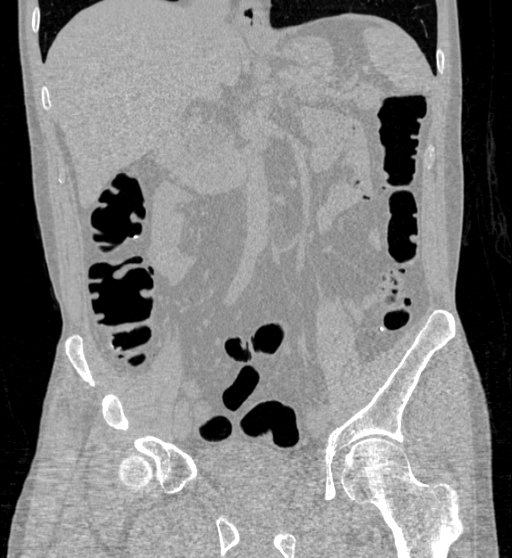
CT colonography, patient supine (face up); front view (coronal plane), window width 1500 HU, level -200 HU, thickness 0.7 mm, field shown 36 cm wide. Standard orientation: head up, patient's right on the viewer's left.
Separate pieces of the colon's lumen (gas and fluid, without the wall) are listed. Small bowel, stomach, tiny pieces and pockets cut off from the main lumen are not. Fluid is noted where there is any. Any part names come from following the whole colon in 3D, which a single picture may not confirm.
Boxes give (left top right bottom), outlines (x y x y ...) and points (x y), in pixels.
Colon lumen: 8 pieces.
1. Upper cecum or lowest ascending colon, on the patient's right: (89 257 152 324); 2.9 cm wide.
2. Ascending colon, on the patient's right: outline (118 174 136 180 142 197 144 215 142 218 132 211 128 218 131 223 140 224 139 234 127 235 120 243 114 244 94 239 94 235 102 235 103 232 93 226 92 214 97 208 101 210 108 205 107 202 99 201 105 190 113 195 119 193 120 189 112 183); 2.2 cm wide.
3. Cecum near the ascending colon, on the patient's right: outline (142 327 146 327 150 331 150 335 145 342 127 347 126 349 123 349 121 345 115 346 113 344 113 340 115 338 114 335 120 333 130 333 131 331); 1.1 cm wide.
4. Cecum, on the patient's right: (129 354 144 365); 0.5 cm wide.
5. Sigmoid colon, near the midline: outline (271 401 278 402 293 411 297 441 292 445 284 447 275 443 270 428 265 432 251 435 246 433 241 425 241 421 257 405); 1.9 cm wide.
6. Descending colon near the splenic flexure, on the patient's left: (378 96 425 185); 2.5 cm wide.
7. Sigmoid-descending junction, on the patient's left: (384 311 408 328); 1.2 cm wide.
8. Descending colon, on the patient's left: (388 191 416 261); 1.8 cm wide.